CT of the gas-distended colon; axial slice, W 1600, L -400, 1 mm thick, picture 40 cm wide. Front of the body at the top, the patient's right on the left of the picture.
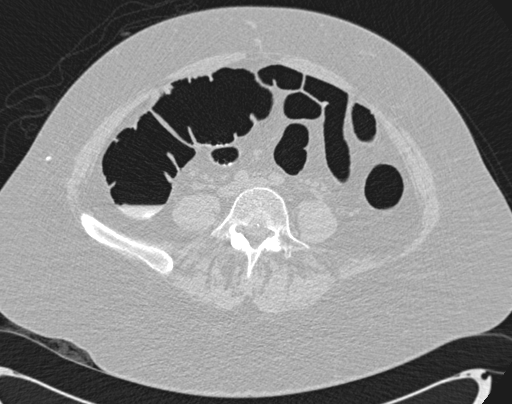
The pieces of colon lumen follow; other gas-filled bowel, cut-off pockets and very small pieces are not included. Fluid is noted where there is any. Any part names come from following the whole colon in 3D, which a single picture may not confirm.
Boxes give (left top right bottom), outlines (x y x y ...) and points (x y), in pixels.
Patient supine: fluid settles along the posterior wall.
The slice lies about 1 cm below the iliac crests. The open lumen of the colon shows in 4 places.
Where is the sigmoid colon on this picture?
On the patient's left, (352 104 375 140), 1.7 cm wide.
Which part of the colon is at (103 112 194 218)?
Ascending colon near the cecum, 4.3 cm wide, fluid fills about 10%, near 180 HU, up to 12 mm deep, fluid at (117 203 163 218).
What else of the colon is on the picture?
Cecum, on the patient's right, (153 68 271 144), 4.5 cm wide.
Junction of the sigmoid and descending colon, on the patient's left, (365 165 402 208), 2.9 cm wide.